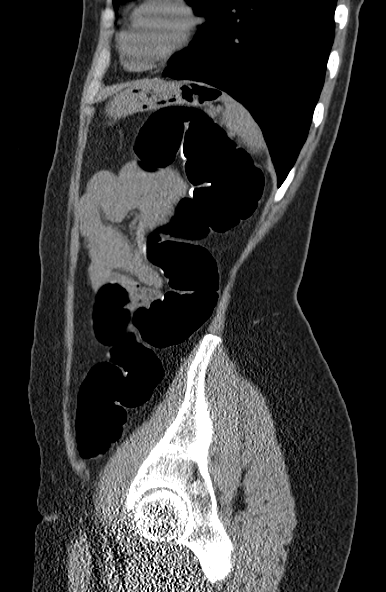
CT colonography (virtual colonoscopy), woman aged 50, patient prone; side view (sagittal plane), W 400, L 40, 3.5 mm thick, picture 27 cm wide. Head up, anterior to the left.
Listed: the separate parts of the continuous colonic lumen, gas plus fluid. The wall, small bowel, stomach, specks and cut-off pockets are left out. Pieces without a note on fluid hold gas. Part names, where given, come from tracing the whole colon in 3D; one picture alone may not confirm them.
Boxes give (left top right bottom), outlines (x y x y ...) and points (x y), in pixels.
The plane lies 7 cm left of the midline. 4 separate pieces of colon lumen.
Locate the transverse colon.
(96 286 126 341), 1.9 cm wide.
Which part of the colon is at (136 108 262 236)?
Descending colon running into the splenic flexure, 3.4 cm wide, gas-filled; some tagged residue lies along the wall.
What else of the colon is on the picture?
Sigmoid colon near the descending colon, outline (130 340 157 358 161 376 142 402 127 405 117 399 112 401 124 411 116 439 91 455 84 454 77 431 81 388 92 369 101 364 112 366 126 379 129 371 113 360 113 352), 3.0 cm wide.
Descending colon, outline (156 236 153 245 172 242 203 248 216 271 216 289 206 291 216 294 216 299 205 320 184 339 162 346 142 337 136 323 139 311 148 311 157 301 163 303 170 292 182 297 200 291 170 284 170 276 149 255 149 245), 3.0 cm wide.